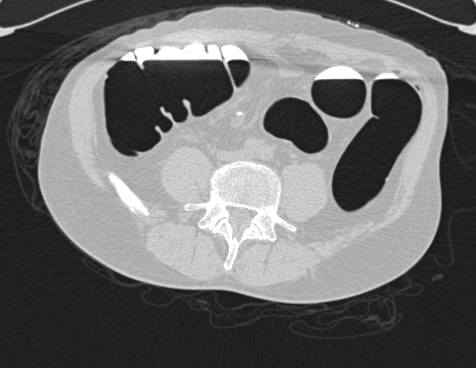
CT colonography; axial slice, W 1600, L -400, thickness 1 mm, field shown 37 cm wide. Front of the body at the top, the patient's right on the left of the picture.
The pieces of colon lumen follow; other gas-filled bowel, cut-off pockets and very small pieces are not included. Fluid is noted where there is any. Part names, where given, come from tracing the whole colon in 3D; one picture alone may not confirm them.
Positions are pixels; a box gives two corners and an outline is an SVG path.
Patient prone (face down): fluid settles along the front wall.
Level: at the iliac crests. The open lumen of the colon shows in 4 places.
1. Colonic loop, on the patient's right: outline M194 42L205 48L233 45L240 49L248 63L245 78L236 85L228 62L223 61L232 88L227 99L195 115L190 101L183 98L187 113L181 121H176L161 105L159 111L171 126L166 131L154 126L159 140L148 149L133 150L134 155L119 151L112 143L106 122L108 71L136 48L180 49Z; 4.9 cm wide; fluid fills about 20%, tagged (840 HU), up to 20 mm deep, fluid at x1=121 y1=42 x2=246 y2=66.
2. Colonic loop, on the patient's left: x1=264 y1=98 x2=327 y2=152; 3.2 cm wide.
3. Colonic loop, on the patient's left: x1=312 y1=66 x2=365 y2=117; 3.9 cm wide; about 20% fluid, contrast-tagged, about 930 HU, up to 12 mm deep, fluid at x1=316 y1=66 x2=361 y2=80.
4. Colonic loop, on the patient's left: outline M382 74L395 75L414 90L420 101L419 120L377 193L361 206L346 210L333 193L334 172L360 130L370 119L379 118L372 112V87Z; 3.9 cm wide; under 5% fluid, tagged (690 HU), up to 5 mm deep, fluid at x1=376 y1=74 x2=398 y2=80.